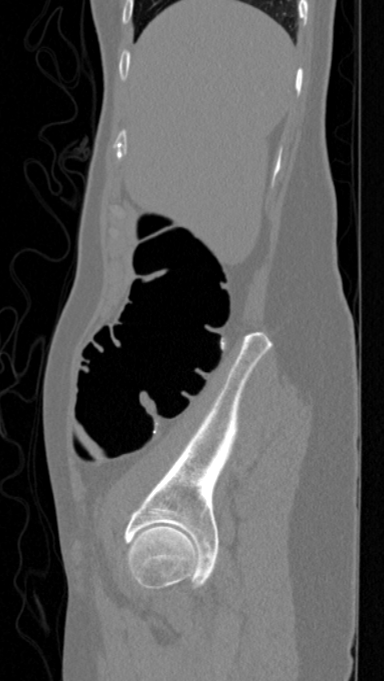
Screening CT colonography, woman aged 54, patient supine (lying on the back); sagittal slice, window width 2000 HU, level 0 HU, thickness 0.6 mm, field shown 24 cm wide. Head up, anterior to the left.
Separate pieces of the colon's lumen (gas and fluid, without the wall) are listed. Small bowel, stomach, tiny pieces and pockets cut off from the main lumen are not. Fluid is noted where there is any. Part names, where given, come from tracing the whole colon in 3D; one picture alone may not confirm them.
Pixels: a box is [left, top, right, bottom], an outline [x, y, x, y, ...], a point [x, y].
The plane lies 9 cm right of the midline. The open lumen of the colon shows in 3 places.
1. Loop of colon: [74, 440, 91, 459]; 0.5 cm wide.
2. Loop of colon: outline [175, 228, 200, 241, 224, 275, 225, 282, 218, 283, 228, 296, 227, 318, 221, 326, 203, 324, 219, 335, 219, 358, 209, 371, 193, 368, 204, 383, 192, 395, 180, 390, 188, 402, 173, 417, 159, 414, 141, 389, 138, 401, 151, 418, 151, 435, 141, 447, 109, 457, 76, 417, 79, 371, 90, 371, 83, 352, 90, 342, 104, 352, 94, 336, 105, 326, 121, 347, 114, 326, 123, 323, 121, 314, 133, 303, 132, 284, 169, 270, 136, 273, 135, 250]; 5.2 cm wide; gas-filled; some tagged residue lies along the wall.
3. Loop of colon: outline [144, 215, 158, 215, 159, 217, 167, 219, 170, 223, 169, 225, 160, 227, 159, 229, 150, 232, 149, 234, 143, 236, 142, 238, 139, 238, 138, 222]; 1.1 cm wide.